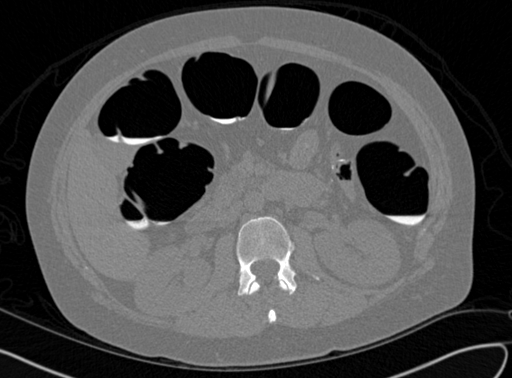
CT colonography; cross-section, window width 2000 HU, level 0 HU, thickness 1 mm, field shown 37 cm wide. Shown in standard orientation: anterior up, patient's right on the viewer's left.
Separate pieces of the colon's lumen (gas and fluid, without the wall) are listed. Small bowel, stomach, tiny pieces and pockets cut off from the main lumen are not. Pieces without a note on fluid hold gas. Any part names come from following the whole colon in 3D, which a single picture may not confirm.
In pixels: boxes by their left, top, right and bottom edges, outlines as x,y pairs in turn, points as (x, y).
Position: supine (face up), as the fluid layers on the posterior side.
Height: about 8 cm above the iliac crests. 6 separate pieces of colon lumen.
1. Transverse colon running into the right colic (hepatic) flexure, on the patient's right: (l=98, t=70, r=180, b=144); 4.3 cm wide; fluid fills about 5%, tagged bright, near 860 HU, up to 8 mm deep, fluid at (l=107, t=134, r=154, b=144).
2. Ascending colon, on the patient's right: (l=121, t=138, r=213, b=229); 4.4 cm wide; 5% of it is fluid, contrast-tagged, about 580 HU, up to 9 mm deep, fluid at (l=126, t=217, r=169, b=229).
3. Transverse colon, on the patient's right: (l=182, t=52, r=256, b=123); 4.5 cm wide; fluid fills about 5%, tagged bright, near 950 HU, up to 6 mm deep, fluid at (l=212, t=116, r=244, b=123).
4. Transverse colon, near the midline: (l=258, t=63, r=318, b=131); 3.2 cm wide; under 5% fluid, tagged bright, near 250 HU, up to 4 mm deep, fluid at (l=275, t=127, r=293, b=131).
5. Transverse colon near the left colic (splenic) flexure, on the patient's left: (l=329, t=82, r=390, b=134); 3.7 cm wide.
6. Descending colon near the left colic (splenic) flexure, on the patient's left: (l=357, t=142, r=427, b=225); 3.3 cm wide; fluid fills about 5%, contrast-tagged, about 880 HU, up to 9 mm deep, fluid at (l=386, t=213, r=423, b=225).
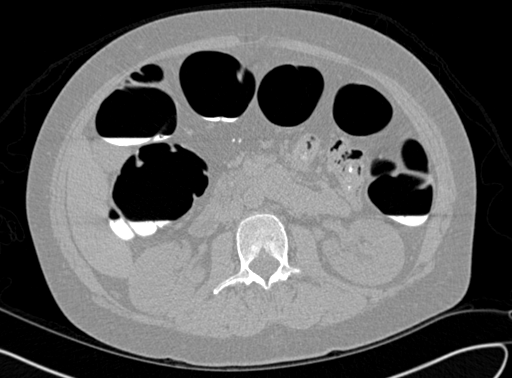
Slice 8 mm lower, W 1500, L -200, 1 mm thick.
The open lumen of the colon shows in 8 places.
1. Transverse colon running into the right colic (hepatic) flexure, on the patient's right: (l=96, t=88, r=175, b=145); 4.0 cm wide; about 10% fluid, tagged bright, near 920 HU, up to 7 mm deep, fluid at (l=102, t=137, r=153, b=145).
2. Ascending colon, on the patient's right: (l=110, t=143, r=207, b=239); 4.6 cm wide; fluid fills about 15%, tagged (840 HU), up to 16 mm deep, fluid at (l=110, t=218, r=170, b=239).
3. Transverse colon, on the patient's right: (l=131, t=65, r=162, b=81); 1.1 cm wide.
4. Transverse colon, on the patient's right: (l=180, t=51, r=254, b=121); 4.0 cm wide; under 5% fluid, tagged bright, near 810 HU, up to 4 mm deep, fluid at (l=210, t=116, r=236, b=121).
5. Transverse colon, near the midline: (l=258, t=65, r=323, b=125); 4.2 cm wide.
6. Transverse colon near the left colic (splenic) flexure, on the patient's left: (l=333, t=84, r=391, b=135); 3.6 cm wide.
7. Descending colon near the left colic (splenic) flexure, on the patient's left: outline (383,161,393,165,393,168,386,172,389,176,396,178,402,174,415,178,419,183,414,187,419,190,431,187,430,206,423,222,417,225,404,224,389,217,371,200,368,188,381,175,373,174,372,168,376,163); 2.9 cm wide; about 10% fluid, tagged bright, near 870 HU, up to 9 mm deep, fluid at (l=388, t=213, r=426, b=225).
8. Descending colon, on the patient's left: (l=402, t=140, r=426, b=171); 1.6 cm wide.
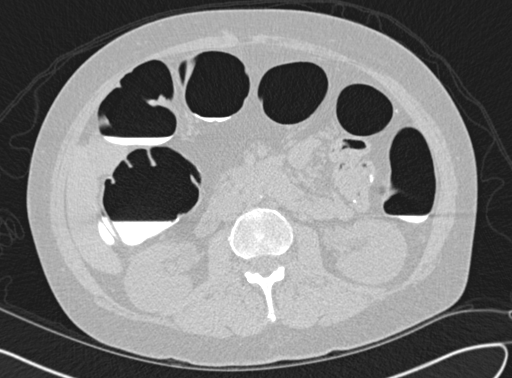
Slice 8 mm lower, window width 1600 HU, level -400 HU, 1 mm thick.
The open lumen of the colon shows in 6 places.
1. Transverse colon near the right colic (hepatic) flexure, on the patient's right: (l=99, t=60, r=175, b=144); 3.2 cm wide; 10% of it is fluid, tagged bright, near 870 HU, up to 7 mm deep, fluid at (l=104, t=135, r=169, b=144).
2. Ascending colon, on the patient's right: (l=102, t=147, r=199, b=245); 5.0 cm wide; 20% of it is fluid, tagged bright, near 830 HU, up to 20 mm deep, fluid at (l=102, t=218, r=175, b=245).
3. Transverse colon, on the patient's right: (l=186, t=52, r=248, b=121); 4.1 cm wide; a little fluid, tagged (880 HU), up to 4 mm deep, fluid at (l=203, t=117, r=226, b=121).
4. Transverse colon, near the midline: (l=258, t=62, r=327, b=123); 4.1 cm wide.
5. Transverse colon, on the patient's left: (l=337, t=84, r=391, b=135); 3.6 cm wide.
6. Descending colon, on the patient's left: (l=384, t=128, r=434, b=222); 3.0 cm wide; about 5% fluid, contrast-tagged, about 770 HU, up to 7 mm deep, fluid at (l=393, t=214, r=426, b=222).